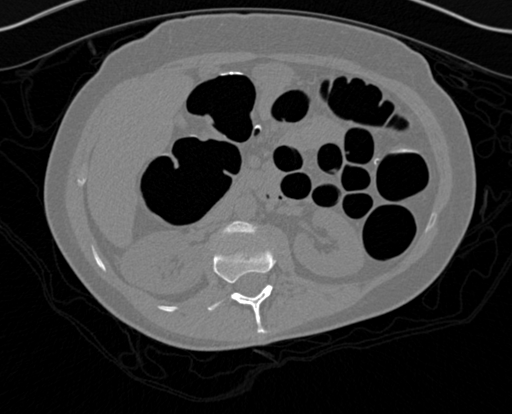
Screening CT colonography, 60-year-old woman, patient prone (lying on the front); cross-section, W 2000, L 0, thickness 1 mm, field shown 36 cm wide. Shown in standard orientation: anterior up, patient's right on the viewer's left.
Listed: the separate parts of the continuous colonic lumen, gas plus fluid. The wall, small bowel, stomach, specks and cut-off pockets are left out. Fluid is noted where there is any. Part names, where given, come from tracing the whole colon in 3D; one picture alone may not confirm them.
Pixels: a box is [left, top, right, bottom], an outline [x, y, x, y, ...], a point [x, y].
Level: about 9 cm above the top of the iliac crests. The open lumen of the colon shows in 6 places.
Hepatic flexure, on the patient's right, at [141, 138, 240, 224]: 3.9 cm wide. Transverse colon, near the midline, at [187, 75, 255, 141]: 3.4 cm wide, gas-filled; some tagged residue lies along the wall. Transverse colon, on the patient's left, at [328, 77, 393, 125]: 2.6 cm wide. Descending colon, on the patient's left, at [363, 205, 415, 259]: 3.4 cm wide. Transverse colon, on the patient's left, at [377, 153, 427, 200]: 3.1 cm wide, gas-filled; some tagged residue lies along the wall. Transverse colon, on the patient's left, at [389, 116, 406, 128]: 0.7 cm wide.